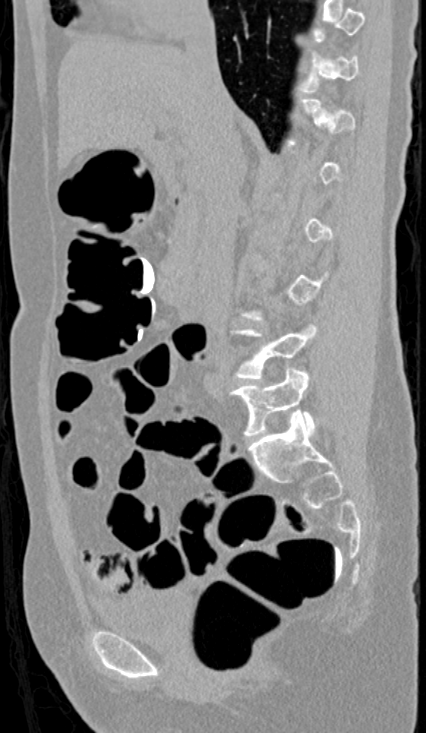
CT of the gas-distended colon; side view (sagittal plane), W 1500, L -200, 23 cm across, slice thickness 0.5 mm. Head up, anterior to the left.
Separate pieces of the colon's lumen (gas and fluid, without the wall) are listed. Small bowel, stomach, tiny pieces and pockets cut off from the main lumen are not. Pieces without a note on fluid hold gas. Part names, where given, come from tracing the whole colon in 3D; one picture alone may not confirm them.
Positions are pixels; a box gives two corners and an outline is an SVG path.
The fluid lies against the posterior wall of the bowel, so the patient is supine (lying on the back).
The plane lies 2 cm right of the midline. Colon lumen: 6 pieces.
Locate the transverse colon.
Outline M80 231L116 240L120 247H131L134 254L123 257L121 264L127 266L139 259L142 273L140 289L133 287L129 292L137 298H152L155 304L148 324L135 325L136 331L142 329L140 340L129 344L121 337L118 346L124 348L123 352L96 360L63 355L56 325L66 304L84 313H96L103 308L101 303L89 299L68 297L76 292L68 284L72 241L98 242L95 237L80 235Z, 3.0 cm wide, gas-filled; some tagged residue lies along the wall.
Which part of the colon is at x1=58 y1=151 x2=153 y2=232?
Hepatic flexure, 3.5 cm wide.
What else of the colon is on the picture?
Rectum, x1=194 y1=581 x2=278 y2=669, 3.5 cm wide.
Sigmoid colon, x1=219 y1=496 x2=274 y2=546, 2.2 cm wide.
Rectum near the sigmoid colon, x1=227 y1=540 x2=342 y2=608, 3.1 cm wide, fluid fills about 5%, contrast-tagged, about 650 HU, up to 6 mm deep, fluid at x1=332 y1=544 x2=342 y2=586.
Sigmoid colon, x1=287 y1=506 x2=302 y2=530, 0.5 cm wide.